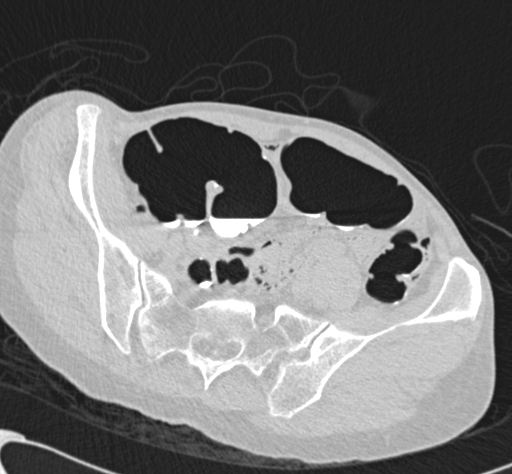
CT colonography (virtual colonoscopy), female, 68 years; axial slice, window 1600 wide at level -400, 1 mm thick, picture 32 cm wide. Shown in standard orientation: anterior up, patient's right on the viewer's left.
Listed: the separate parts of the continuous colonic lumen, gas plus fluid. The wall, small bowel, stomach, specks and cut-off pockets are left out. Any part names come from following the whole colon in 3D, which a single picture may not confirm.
Boxes give (left top right bottom), outlines (x y x y ...) and points (x y), in pixels.
Patient supine (lying on the back): fluid settles along the posterior wall.
Level: about 7 cm below the iliac crests. 5 separate pieces of colon lumen.
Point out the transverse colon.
On the patient's left, outline (298 138 320 141 393 177 397 186 408 191 410 210 387 227 364 222 349 230 330 221 325 210 316 217 300 214 290 199 293 186 281 161 284 148), 4.0 cm wide, a little fluid, tagged bright, near 630 HU, up to 4 mm deep, fluid at (298 210 320 217) and (338 224 357 230).
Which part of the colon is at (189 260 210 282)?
Sigmoid colon, 1.2 cm wide, gas, with bright residue at its wall.
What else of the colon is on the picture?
Cecum near the ascending colon, on the patient's right, (123 118 275 236), 4.0 cm wide, about 10% fluid, tagged bright, near 1090 HU, up to 14 mm deep, fluid at (163 213 203 227) and (210 215 264 236).
Sigmoid colon, near the midline, (216 259 247 282), 1.2 cm wide, no fluid.
Sigmoid colon, on the patient's left, outline (404 231 414 235 415 241 409 241 408 244 420 252 420 261 409 272 394 275 397 282 403 283 402 296 392 301 384 301 367 290 368 281 374 278 374 274 369 270 376 259 395 247 392 242 393 237), 1.7 cm wide, gas only.